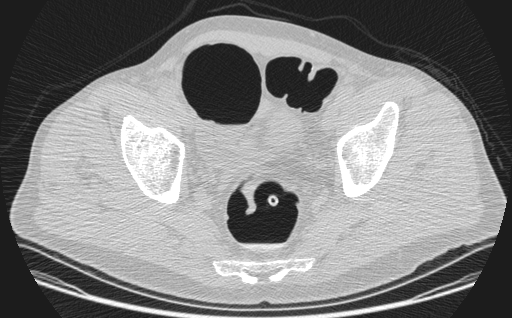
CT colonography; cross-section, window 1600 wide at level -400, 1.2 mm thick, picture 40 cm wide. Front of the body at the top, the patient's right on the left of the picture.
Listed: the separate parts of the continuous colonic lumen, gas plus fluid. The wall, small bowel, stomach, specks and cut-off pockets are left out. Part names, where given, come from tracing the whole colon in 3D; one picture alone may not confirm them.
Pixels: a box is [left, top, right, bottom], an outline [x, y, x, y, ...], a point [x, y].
The fluid lies against the back wall of the bowel, so the patient is supine (face up).
Level: about 12 cm below the top of the iliac crests. The open lumen of the colon shows in 3 places.
1. Cecum, on the patient's right: [182, 44, 260, 123]; 5.9 cm wide; gas-filled, no fluid.
2. Rectum, near the midline: [228, 182, 297, 249]; 3.2 cm wide; 10% of it is fluid, tagged (220 HU), up to 6 mm deep, fluid at [241, 242, 283, 249].
3. Sigmoid colon, near the midline: [266, 57, 336, 111]; 2.6 cm wide; gas only.